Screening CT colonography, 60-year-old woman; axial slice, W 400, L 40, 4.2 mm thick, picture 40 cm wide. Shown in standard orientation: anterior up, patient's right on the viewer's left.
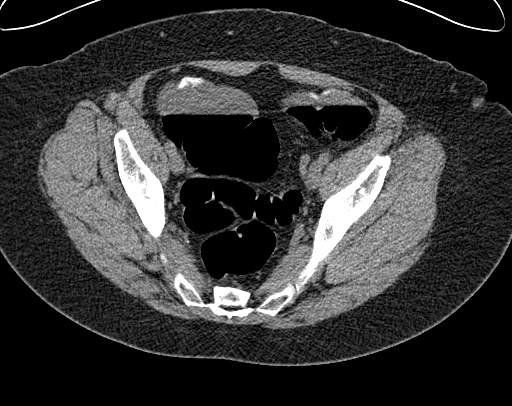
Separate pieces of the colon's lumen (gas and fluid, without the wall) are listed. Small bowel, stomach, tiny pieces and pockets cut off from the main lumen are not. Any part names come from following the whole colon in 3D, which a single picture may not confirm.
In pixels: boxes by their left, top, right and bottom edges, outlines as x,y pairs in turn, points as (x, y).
Position: prone, as the fluid layers on the anterior side.
Height: about 10 cm below the top of the iliac crests. The open lumen of the colon shows in 4 places.
Cecum near the ascending colon, on the patient's right, at (l=165, t=85, r=278, b=178): 5.0 cm wide, 30% of it is fluid, untagged (50 HU), up to 26 mm deep, fluid at (l=165, t=85, r=253, b=117). Sigmoid colon, on the patient's right, at outline (188,181,223,182,241,187,253,194,254,202,260,197,267,197,271,205,275,199,283,202,291,192,298,194,300,199,296,209,290,211,290,220,282,223,275,214,271,221,265,220,258,215,255,206,251,214,245,216,232,202,216,197,212,188,210,196,203,200,203,205,214,203,220,206,230,220,214,228,195,230,185,220,187,206,181,199,183,187): 2.0 cm wide, no fluid. Upper rectum or lowest sigmoid colon, near the midline, at (l=203, t=223, r=274, b=275): 2.8 cm wide, gas-filled, no fluid. Sigmoid colon, on the patient's left, at (l=291, t=86, r=367, b=137): 3.1 cm wide, about 45% fluid, not tagged, about 50 HU, up to 19 mm deep, fluid at (l=293, t=86, r=363, b=109).
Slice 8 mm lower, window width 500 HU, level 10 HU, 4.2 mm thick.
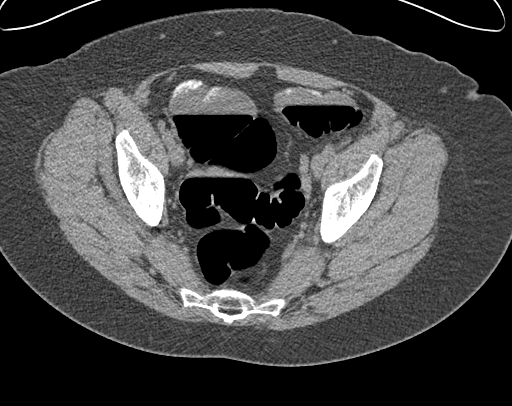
4 separate pieces of colon lumen.
Cecum near the ascending colon, on the patient's right, at (l=174, t=88, r=274, b=169): 4.6 cm wide, about 30% fluid, not tagged, about 50 HU, up to 23 mm deep, fluid at (l=175, t=88, r=252, b=116). Sigmoid colon, on the patient's right, at outline (209,167,235,172,239,180,255,187,255,201,262,193,268,195,269,205,274,199,282,204,280,195,286,189,283,182,295,176,298,186,291,189,302,196,303,205,288,223,279,225,274,220,273,225,267,227,254,215,247,221,235,218,215,202,211,191,209,203,203,208,213,209,217,219,193,225,188,221,188,210,180,198,181,187,185,181,197,180,188,177,195,168): 2.7 cm wide, about 10% fluid, not tagged, about 40 HU, up to 11 mm deep, fluid at (l=188, t=167, r=239, b=180). Upper rectum or lowest sigmoid colon at outline (248,226,253,226,265,238,265,243,253,258,255,259,237,267,233,267,228,259,224,264,229,274,218,282,208,279,198,254,201,240,216,232,239,232,245,235): 2.5 cm wide, gas-filled, no fluid. Sigmoid colon, on the patient's left, at (l=276, t=87, r=352, b=135): 3.0 cm wide, about 55% fluid, not tagged, about 60 HU, up to 19 mm deep, fluid at (l=276, t=87, r=352, b=110).
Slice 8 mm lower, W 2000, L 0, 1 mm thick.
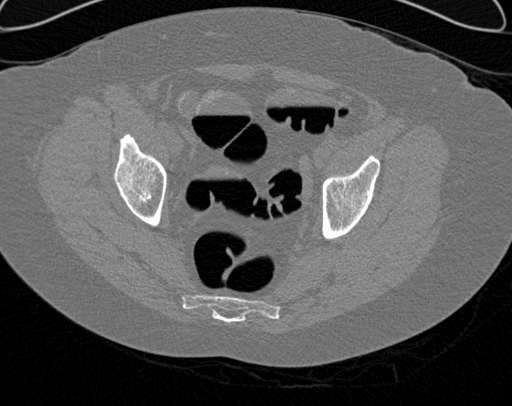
Colon lumen: 7 pieces.
Sigmoid colon, on the patient's right, at outline (211,166,238,170,255,192,252,205,255,206,259,199,265,200,268,217,264,218,253,212,243,214,229,206,226,207,221,199,216,200,210,189,207,207,200,209,192,206,186,197,188,187,193,181,201,181,199,175): 2.6 cm wide, fluid fills about 20%, not tagged, about 50 HU, up to 12 mm deep, fluid at (l=199, t=166, r=244, b=181). Cecum near the ascending colon, on the patient's right, at (l=192, t=90, r=249, b=148): 3.9 cm wide, about 50% fluid, not tagged, about 60 HU, up to 22 mm deep, fluid at (l=193, t=90, r=249, b=117). Rectum near the sigmoid colon at outline (215,232,238,238,244,245,237,254,234,254,228,245,225,247,224,251,231,263,223,269,220,275,220,281,223,285,211,287,206,285,199,275,194,250,197,241,203,235): 2.5 cm wide, filled with gas. Cecum, near the midline, at (l=224, t=124, r=266, b=160): 2.3 cm wide, no fluid. Rectum, near the midline, at (l=227, t=257, r=273, b=291): 2.2 cm wide, gas-filled, no fluid. Sigmoid colon, on the patient's left, at outline (297,87,321,88,326,95,344,105,333,107,331,126,326,123,323,131,314,133,305,128,304,117,300,120,300,129,296,130,291,125,290,115,279,121,270,116,267,111,271,108,271,98,281,90): 2.5 cm wide, fluid fills about 50%, not tagged, about 50 HU, up to 17 mm deep, fluid at (l=270, t=87, r=344, b=108). Sigmoid colon, near the midline, at outline (287,170,291,170,298,174,301,179,300,192,294,196,294,198,300,202,300,205,296,209,289,212,284,211,281,203,284,199,284,194,280,193,272,196,269,192,275,185,274,181,269,181,280,172): 1.9 cm wide, gas-filled, no fluid.